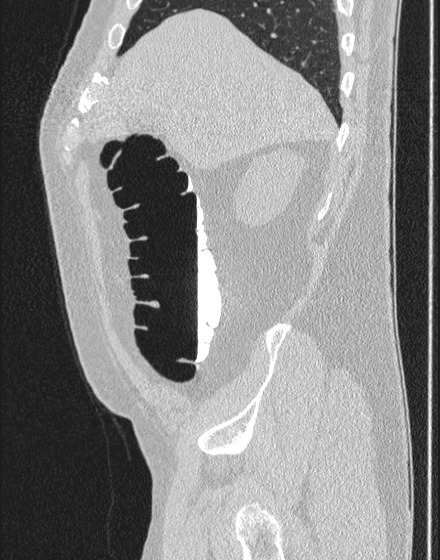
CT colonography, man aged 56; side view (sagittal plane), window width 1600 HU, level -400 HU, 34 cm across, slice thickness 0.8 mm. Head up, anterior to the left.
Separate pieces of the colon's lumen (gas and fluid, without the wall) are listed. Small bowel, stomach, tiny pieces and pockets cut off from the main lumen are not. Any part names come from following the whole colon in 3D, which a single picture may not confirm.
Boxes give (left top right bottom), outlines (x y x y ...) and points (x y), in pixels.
Patient supine (face up): fluid settles along the posterior wall.
The plane lies 10 cm right of the midline. One piece of colon lumen.
Ascending colon near the right colic (hepatic) flexure at outline (132 135 159 140 165 151 155 160 169 157 177 172 190 177 191 189 179 195 192 192 199 198 204 244 215 266 217 324 203 359 175 359 197 367 183 381 157 371 136 340 136 329 148 330 135 323 136 304 160 307 156 299 137 299 132 288 132 278 150 275 131 273 129 260 139 257 131 255 130 244 148 236 129 238 124 212 140 203 120 207 113 193 123 186 108 185 108 171 122 148 107 167 101 162 108 142 122 143): 5.0 cm wide, fluid fills about 15%, tagged bright, near 1570 HU, up to 22 mm deep, fluid at (185 178 192 190) and (194 204 221 362).